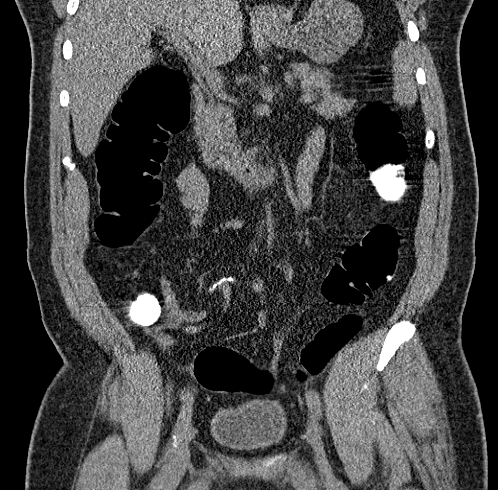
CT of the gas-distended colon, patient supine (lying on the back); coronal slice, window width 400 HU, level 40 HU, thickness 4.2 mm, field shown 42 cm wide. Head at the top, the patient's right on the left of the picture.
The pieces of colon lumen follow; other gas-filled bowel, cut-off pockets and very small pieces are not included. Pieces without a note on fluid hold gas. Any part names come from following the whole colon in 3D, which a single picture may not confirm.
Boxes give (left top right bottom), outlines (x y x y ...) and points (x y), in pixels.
Colon lumen: 6 pieces.
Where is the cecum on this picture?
On the patient's right, (133 296 158 322), 2.0 cm wide, filled with fluid, contrast-tagged, about 3070 HU.
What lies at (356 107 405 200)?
Descending colon near the left colic (splenic) flexure, 3.4 cm wide, about 30% fluid, contrast-tagged, about 1150 HU, fluid at (369 162 405 200).
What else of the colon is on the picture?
Ascending colon near the right colic (hepatic) flexure, on the patient's right, outline (155 67 168 70 187 91 187 120 174 132 154 122 167 138 153 136 149 141 152 145 163 144 166 152 161 160 148 157 149 162 159 167 155 174 147 170 140 174 150 176 146 180 149 185 154 181 160 185 160 196 147 205 155 208 155 212 131 240 109 244 97 232 98 219 105 215 127 218 115 208 102 206 97 152 102 143 115 141 107 133 111 126 121 127 113 112 117 105 125 103 124 93 138 77), 4.2 cm wide.
Sigmoid colon near the rectum, near the midline, (195 347 269 391), 3.4 cm wide.
Sigmoid colon, on the patient's left, outline (345 317 355 319 356 328 330 354 321 366 314 371 309 370 301 361 305 348 316 340 321 331 331 325 339 324), 1.9 cm wide.
Descending colon near the sigmoid colon, on the patient's left, outline (385 227 393 229 397 235 397 244 393 246 395 260 392 271 384 275 383 283 372 287 369 281 363 280 367 289 365 291 349 278 346 284 358 292 363 300 360 303 330 300 323 293 322 287 331 271 339 267 352 277 351 271 343 263 345 254 356 246 362 249 365 245 363 240 369 233), 2.9 cm wide.